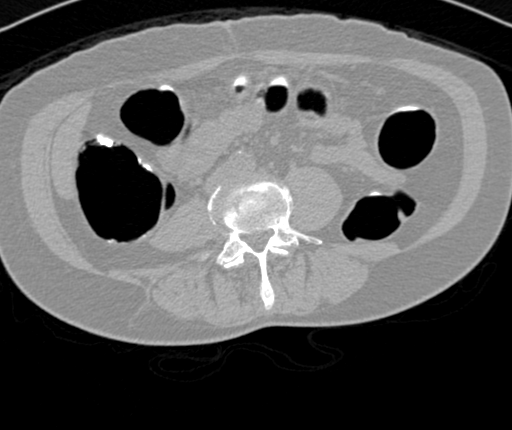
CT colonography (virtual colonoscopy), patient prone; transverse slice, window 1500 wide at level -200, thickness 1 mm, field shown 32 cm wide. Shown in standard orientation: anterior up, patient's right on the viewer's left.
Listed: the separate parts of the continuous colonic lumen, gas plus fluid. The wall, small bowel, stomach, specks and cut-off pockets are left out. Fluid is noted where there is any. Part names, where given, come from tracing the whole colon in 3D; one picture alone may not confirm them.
Positions are pixels; a box gives two corners and an outline is an SVG path.
Level: about 1 cm above the top of the iliac crests. The open lumen of the colon shows in 7 places.
| Part | Side | Place | Width | Content |
| --- | --- | --- | --- | --- |
| ascending colon | on the patient's right | x1=76 y1=135 x2=161 y2=241 | 4.9 cm | under 5% fluid, tagged bright, near 1270 HU, up to 8 mm deep, fluid at x1=98 y1=135 x2=115 y2=147 |
| transverse colon near the hepatic flexure | on the patient's right | x1=121 y1=85 x2=183 y2=144 | 3.2 cm | fluid fills about 5%, tagged (470 HU), up to 5 mm deep, fluid at x1=154 y1=85 x2=173 y2=92 |
| ascending colon near the hepatic flexure | on the patient's right | x1=166 y1=184 x2=174 y2=207 | 0.5 cm | gas |
| transverse colon | near the midline | x1=266 y1=77 x2=287 y2=110 | 1.2 cm | fluid fills about 25%, contrast-tagged, about 690 HU, up to 7 mm deep, fluid at x1=269 y1=77 x2=287 y2=87 |
| transverse colon | on the patient's left | x1=298 y1=91 x2=324 y2=112 | 1.1 cm | gas |
| descending colon | on the patient's left | x1=343 y1=193 x2=414 y2=239 | 2.6 cm | gas |
| transverse colon | on the patient's left | x1=379 y1=106 x2=434 y2=168 | 3.3 cm | about 5% fluid, contrast-tagged, about 520 HU, up to 6 mm deep, fluid at x1=392 y1=106 x2=420 y2=114 |